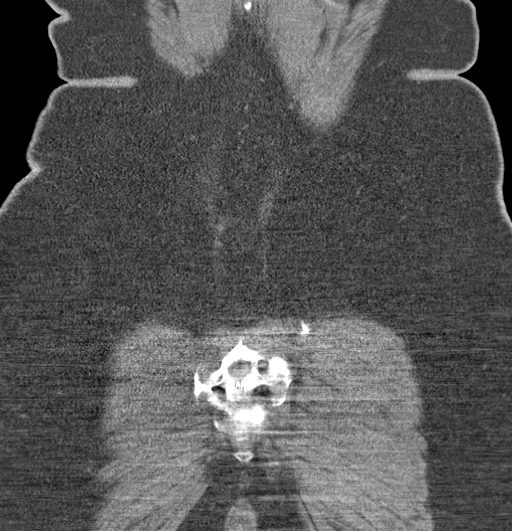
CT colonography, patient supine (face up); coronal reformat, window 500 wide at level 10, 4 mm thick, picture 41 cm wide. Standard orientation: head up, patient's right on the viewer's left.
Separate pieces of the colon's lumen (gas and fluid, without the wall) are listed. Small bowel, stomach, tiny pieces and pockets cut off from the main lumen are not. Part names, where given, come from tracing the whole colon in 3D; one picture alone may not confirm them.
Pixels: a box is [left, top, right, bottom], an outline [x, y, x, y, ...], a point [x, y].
Colon lumen: one piece.
1. Colon, near the midline: outline [257, 406, 263, 413, 262, 419, 259, 424, 256, 424, 253, 420, 239, 419, 244, 411, 254, 409]; 1.0 cm wide; filled with fluid, tagged bright, near 310 HU.